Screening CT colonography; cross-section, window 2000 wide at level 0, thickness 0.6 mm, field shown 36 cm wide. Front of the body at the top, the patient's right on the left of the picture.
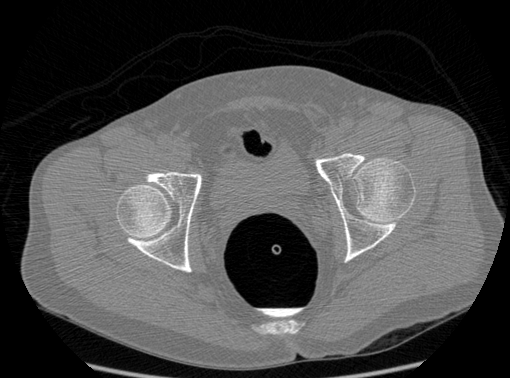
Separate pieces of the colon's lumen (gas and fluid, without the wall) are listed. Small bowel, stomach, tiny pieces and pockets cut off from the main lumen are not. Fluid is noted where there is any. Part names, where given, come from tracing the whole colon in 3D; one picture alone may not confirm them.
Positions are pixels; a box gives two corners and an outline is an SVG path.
The fluid lies against the back wall of the bowel, so the patient is supine (lying on the back).
The slice lies about 13 cm below the top of the iliac crests. One piece of colon lumen.
| Part | Side | Place | Width | Content |
| --- | --- | --- | --- | --- |
| rectum | near the midline | x1=224 y1=214 x2=317 y2=316 | 6.0 cm | 5% of it is fluid, tagged bright, near 980 HU, up to 8 mm deep, fluid at x1=255 y1=306 x2=303 y2=316 |
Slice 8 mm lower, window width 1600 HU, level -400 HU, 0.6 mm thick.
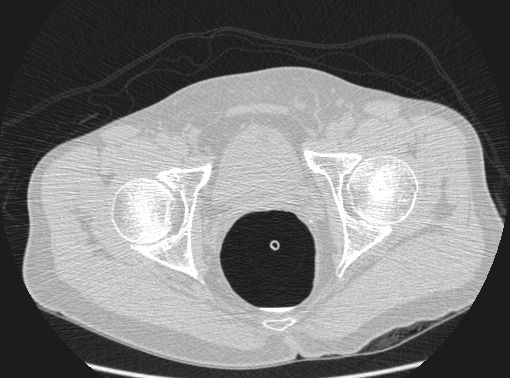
Colon lumen: one piece.
| Part | Side | Place | Width | Content |
| --- | --- | --- | --- | --- |
| rectum | near the midline | x1=220 y1=211 x2=314 y2=311 | 6.4 cm | a little fluid, contrast-tagged, about 700 HU, up to 4 mm deep, fluid at x1=260 y1=306 x2=294 y2=311 |
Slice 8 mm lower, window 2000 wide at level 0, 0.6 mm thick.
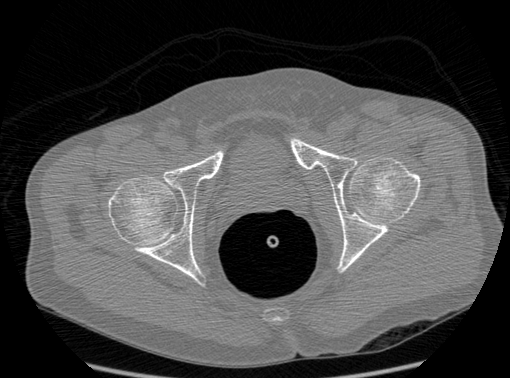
The open lumen of the colon shows in one place.
| Part | Side | Place | Width | Content |
| --- | --- | --- | --- | --- |
| rectum | near the midline | x1=219 y1=210 x2=316 y2=297 | 5.9 cm | gas, with bright residue at its wall |